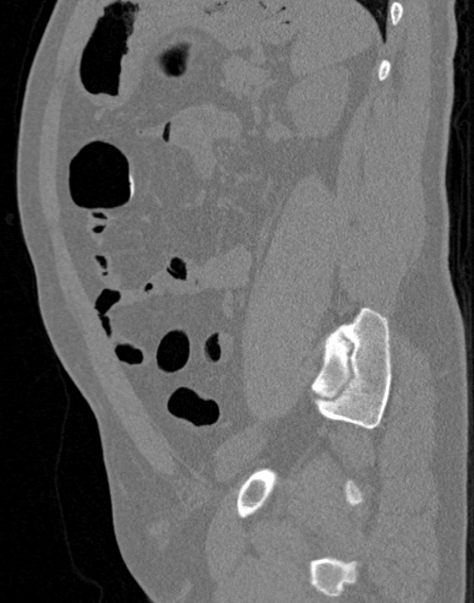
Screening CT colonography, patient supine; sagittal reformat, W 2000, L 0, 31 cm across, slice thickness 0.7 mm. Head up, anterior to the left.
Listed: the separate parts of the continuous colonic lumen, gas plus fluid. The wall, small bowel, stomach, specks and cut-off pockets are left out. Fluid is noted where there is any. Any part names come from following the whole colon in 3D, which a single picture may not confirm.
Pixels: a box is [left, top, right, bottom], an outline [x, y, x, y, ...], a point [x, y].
The plane lies 5 cm left of the midline. 3 separate pieces of colon lumen.
1. Transverse colon: [70, 141, 133, 207]; 3.8 cm wide; a little fluid, tagged (650 HU), up to 4 mm deep, fluid at [128, 176, 133, 195].
2. Splenic flexure running into the transverse colon: [164, 50, 183, 74]; 1.0 cm wide.
3. Sigmoid colon: [168, 387, 218, 424]; 1.9 cm wide.